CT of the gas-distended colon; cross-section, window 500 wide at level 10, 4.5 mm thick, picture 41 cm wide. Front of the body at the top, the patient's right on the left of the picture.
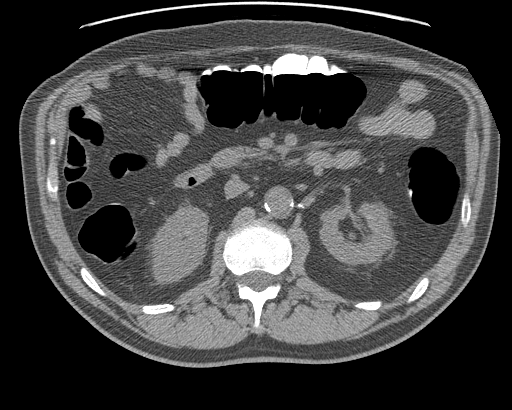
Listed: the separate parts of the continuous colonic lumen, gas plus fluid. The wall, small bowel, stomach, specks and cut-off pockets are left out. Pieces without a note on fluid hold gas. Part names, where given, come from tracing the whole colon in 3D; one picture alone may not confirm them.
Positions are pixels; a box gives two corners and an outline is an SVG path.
Position: prone (face down), as the fluid layers on the front side.
Level: about 13 cm above the top of the iliac crests. 3 separate pieces of colon lumen.
1. Ascending colon near the hepatic flexure, on the patient's right: x1=79 y1=206 x2=133 y2=260; 3.3 cm wide.
2. Transverse colon, across the midline: x1=203 y1=54 x2=363 y2=127; 4.1 cm wide; fluid fills about 20%, contrast-tagged, about 800 HU, fluid at x1=203 y1=54 x2=345 y2=77.
3. Descending colon, on the patient's left: x1=410 y1=149 x2=456 y2=222; 3.2 cm wide.
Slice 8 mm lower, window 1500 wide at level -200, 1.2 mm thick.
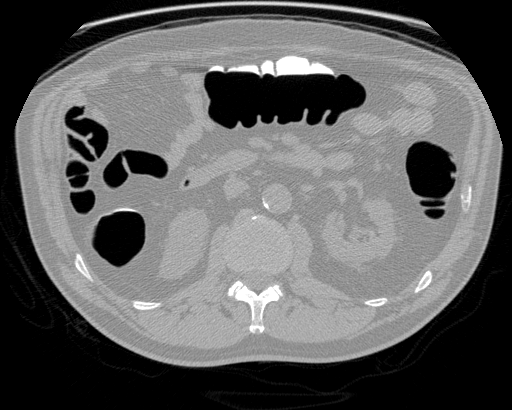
The open lumen of the colon shows in 5 places.
1. Ascending colon, on the patient's right: x1=94 y1=212 x2=144 y2=265; 3.7 cm wide; gas-filled; some tagged residue lies along the wall.
2. Transverse colon, across the midline: x1=205 y1=56 x2=364 y2=128; 4.5 cm wide; 15% of it is fluid, tagged (780 HU), fluid at x1=210 y1=56 x2=332 y2=78.
3. Descending colon, on the patient's left: x1=406 y1=142 x2=455 y2=197; 3.4 cm wide.
4. Descending colon, on the patient's left: x1=421 y1=201 x2=443 y2=205; 0.4 cm wide.
5. Descending colon, on the patient's left: x1=426 y1=210 x2=443 y2=217; 0.6 cm wide.
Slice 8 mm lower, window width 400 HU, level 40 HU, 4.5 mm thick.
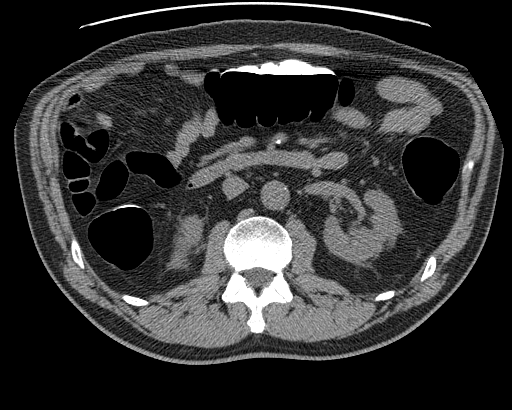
The open lumen of the colon shows in 5 places.
1. Ascending colon, on the patient's right: x1=89 y1=208 x2=150 y2=268; 4.3 cm wide; gas, with bright residue at its wall.
2. Transverse colon, on the patient's right: x1=206 y1=74 x2=217 y2=96; 0.9 cm wide.
3. Transverse colon, near the midline: x1=217 y1=61 x2=336 y2=126; 4.4 cm wide; 15% of it is fluid, tagged bright, near 730 HU, up to 14 mm deep, fluid at x1=227 y1=61 x2=332 y2=77.
4. Transverse colon, on the patient's left: x1=340 y1=83 x2=352 y2=102; 1.0 cm wide.
5. Descending colon, on the patient's left: x1=403 y1=139 x2=457 y2=195; 4.0 cm wide.